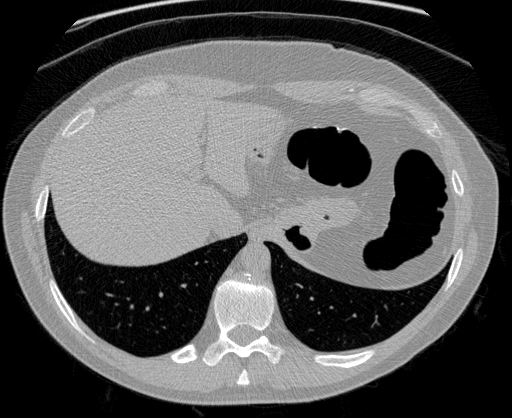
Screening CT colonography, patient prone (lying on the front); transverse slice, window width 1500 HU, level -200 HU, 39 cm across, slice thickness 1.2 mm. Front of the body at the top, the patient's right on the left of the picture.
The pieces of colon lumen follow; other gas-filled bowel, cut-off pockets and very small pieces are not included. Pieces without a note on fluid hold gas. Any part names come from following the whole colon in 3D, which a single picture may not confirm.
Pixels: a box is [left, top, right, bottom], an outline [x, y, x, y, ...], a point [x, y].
The slice lies about 20 cm above the top of the iliac crests. Colon lumen: 2 pieces.
1. Colon, on the patient's left: [287, 127, 370, 186]; 3.8 cm wide.
2. Colon, on the patient's left: outline [410, 150, 426, 154, 443, 176, 446, 200, 436, 207, 442, 213, 439, 229, 419, 254, 394, 268, 372, 269, 364, 260, 364, 249, 369, 242, 383, 237, 389, 226, 396, 196, 395, 168, 402, 154]; 3.7 cm wide.